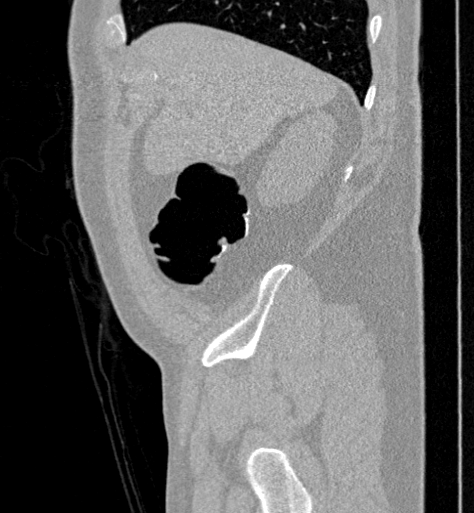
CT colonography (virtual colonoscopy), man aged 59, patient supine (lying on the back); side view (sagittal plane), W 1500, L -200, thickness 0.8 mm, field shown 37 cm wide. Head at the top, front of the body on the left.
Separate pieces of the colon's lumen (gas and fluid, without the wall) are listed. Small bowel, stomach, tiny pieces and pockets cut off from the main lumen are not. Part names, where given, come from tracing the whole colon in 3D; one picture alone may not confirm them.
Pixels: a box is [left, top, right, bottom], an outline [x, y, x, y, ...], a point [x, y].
The plane lies 11 cm right of the midline. Colon lumen: one piece.
Ascending colon at outline [198, 163, 232, 178, 238, 187, 236, 193, 245, 200, 246, 211, 241, 214, 243, 236, 232, 243, 225, 236, 219, 238, 216, 244, 220, 251, 209, 258, 214, 263, 212, 269, 201, 281, 190, 284, 176, 281, 162, 270, 158, 261, 171, 259, 155, 252, 161, 245, 150, 240, 150, 232, 169, 201, 181, 200, 176, 193, 179, 175]: 4.8 cm wide, gas, with bright residue at its wall.